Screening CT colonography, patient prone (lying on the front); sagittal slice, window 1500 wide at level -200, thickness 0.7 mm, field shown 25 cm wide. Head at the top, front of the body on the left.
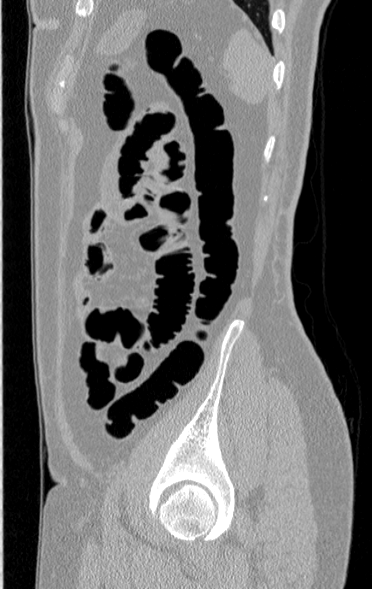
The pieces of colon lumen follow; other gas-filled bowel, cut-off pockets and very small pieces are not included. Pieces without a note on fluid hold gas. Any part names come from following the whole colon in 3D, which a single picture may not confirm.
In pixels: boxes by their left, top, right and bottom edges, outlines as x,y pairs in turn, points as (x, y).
The plane lies 9 cm left of the midline. Colon lumen: 3 pieces.
Transverse colon near the splenic flexure at (l=104, t=75, r=133, b=129): 1.8 cm wide. Sigmoid-descending junction at outline (184,341,197,344,203,354,193,377,182,384,172,380,177,390,171,398,166,398,163,403,155,399,153,403,156,409,144,418,131,413,133,427,127,434,121,437,111,434,106,427,113,423,108,417,109,408,121,397,139,388): 2.0 cm wide. Descending colon running into the splenic flexure at outline (155,30,176,36,180,52,172,68,183,58,190,61,201,79,197,87,203,90,195,95,200,98,209,94,221,107,223,121,213,129,226,130,232,142,232,213,224,223,229,226,229,237,236,247,237,266,228,297,210,319,196,313,197,300,206,297,200,292,201,282,217,276,205,268,204,260,211,255,203,251,206,242,199,229,199,196,203,193,196,187,195,136,181,96,167,77,148,63,146,40): 2.5 cm wide.